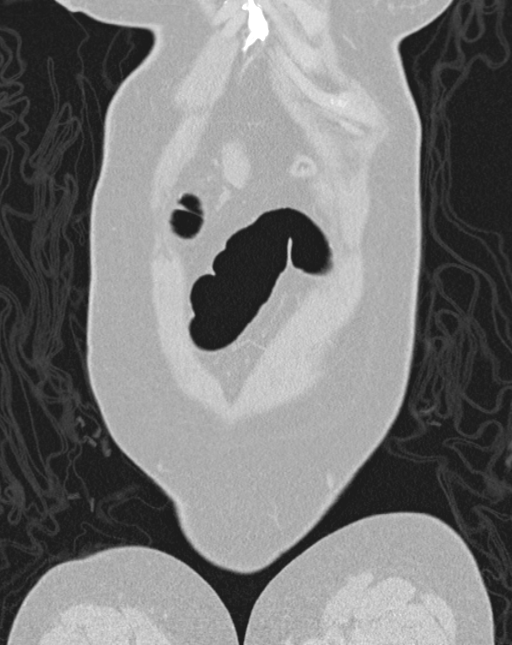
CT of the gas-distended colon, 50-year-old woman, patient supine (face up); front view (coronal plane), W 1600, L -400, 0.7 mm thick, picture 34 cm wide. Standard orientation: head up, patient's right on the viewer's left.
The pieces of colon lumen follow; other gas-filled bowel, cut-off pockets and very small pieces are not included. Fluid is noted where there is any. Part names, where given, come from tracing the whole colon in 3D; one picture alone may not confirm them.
Boxes give (left top right bottom), outlines (x y x y ...) and points (x y), in pixels.
2 separate pieces of colon lumen.
1. Transverse colon running into the right colic (hepatic) flexure, on the patient's right: (172 196 201 237); 1.6 cm wide.
2. Transverse colon, near the midline: outline (287 208 307 217 322 234 328 249 326 266 318 272 295 266 293 240 289 236 285 266 267 298 236 337 216 349 197 345 190 331 196 315 191 300 196 281 216 274 215 258 226 249 234 234 265 213); 4.0 cm wide.